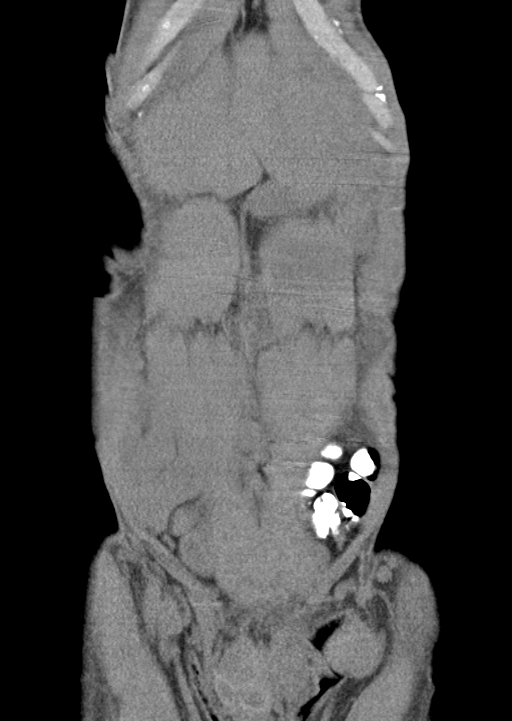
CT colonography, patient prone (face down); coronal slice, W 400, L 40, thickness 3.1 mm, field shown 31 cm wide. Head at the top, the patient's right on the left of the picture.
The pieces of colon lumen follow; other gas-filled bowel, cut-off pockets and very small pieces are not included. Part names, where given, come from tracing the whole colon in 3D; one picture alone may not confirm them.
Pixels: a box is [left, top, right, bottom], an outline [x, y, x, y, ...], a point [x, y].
4 separate pieces of colon lumen.
| Part | Side | Place | Width | Content |
| --- | --- | --- | --- | --- |
| sigmoid colon | on the patient's left | [311, 465, 330, 485] | 1.0 cm | filled with fluid, tagged bright, near 1300 HU |
| sigmoid colon | on the patient's left | [316, 494, 338, 532] | 1.2 cm | fluid-filled, almost no gas, contrast-tagged, about 1290 HU |
| sigmoid colon | on the patient's left | outline [344, 473, 346, 473, 347, 477, 350, 473, 353, 473, 357, 479, 363, 481, 368, 488, 367, 497, 362, 509, 358, 513, 354, 510, 352, 511, 356, 516, 355, 518, 348, 517, 344, 514, 346, 510, 350, 510, 351, 508, 347, 506, 346, 501, 341, 500, 336, 489, 336, 482] | 1.6 cm | fluid fills about 15%, contrast-tagged, about 1220 HU, fluid at [348, 475, 357, 481] and [344, 511, 356, 518] |
| sigmoid colon | on the patient's left | [352, 451, 374, 475] | 1.2 cm | filled with fluid, tagged (1360 HU) |